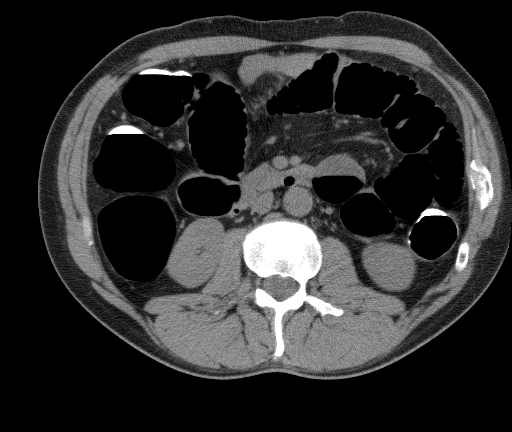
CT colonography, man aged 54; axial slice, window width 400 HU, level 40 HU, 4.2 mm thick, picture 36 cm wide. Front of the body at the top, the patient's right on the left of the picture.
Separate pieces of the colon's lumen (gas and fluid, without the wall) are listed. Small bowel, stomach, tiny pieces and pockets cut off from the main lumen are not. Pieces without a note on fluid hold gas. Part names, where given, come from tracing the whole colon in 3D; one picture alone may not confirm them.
Positions are pixels; a box gives two corners and an outline is an SVG path.
The fluid lies against the front wall of the bowel, so the patient is prone (face down).
The slice lies about 7 cm above the iliac crests. 4 separate pieces of colon lumen.
| Part | Side | Place | Width | Content |
| --- | --- | --- | --- | --- |
| transverse colon | on the patient's right | x1=95 y1=126 x2=173 y2=190 | 4.1 cm | about 5% fluid, contrast-tagged, about 960 HU, up to 7 mm deep, fluid at x1=110 y1=126 x2=142 y2=135 |
| ascending colon | on the patient's right | x1=99 y1=197 x2=174 y2=279 | 5.0 cm | gas |
| transverse colon | on the patient's right | x1=124 y1=70 x2=191 y2=124 | 3.5 cm | about 10% fluid, contrast-tagged, about 720 HU, up to 6 mm deep, fluid at x1=137 y1=70 x2=188 y2=78 |
| descending colon | on the patient's left | x1=412 y1=209 x2=455 y2=257 | 2.6 cm | fluid fills about 10%, tagged bright, near 1880 HU, up to 7 mm deep, fluid at x1=422 y1=209 x2=445 y2=218 |